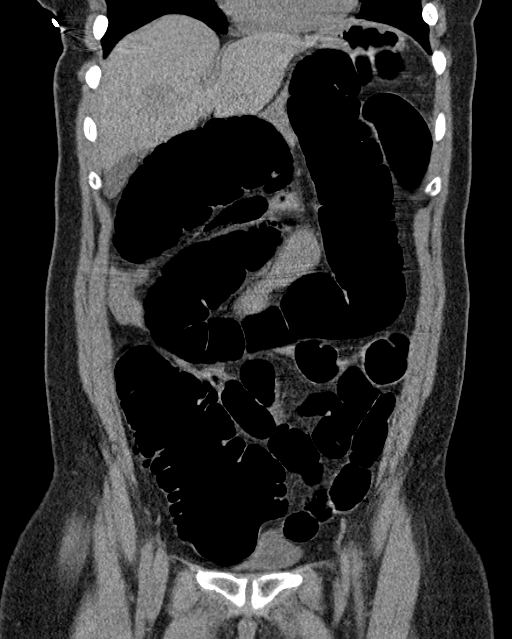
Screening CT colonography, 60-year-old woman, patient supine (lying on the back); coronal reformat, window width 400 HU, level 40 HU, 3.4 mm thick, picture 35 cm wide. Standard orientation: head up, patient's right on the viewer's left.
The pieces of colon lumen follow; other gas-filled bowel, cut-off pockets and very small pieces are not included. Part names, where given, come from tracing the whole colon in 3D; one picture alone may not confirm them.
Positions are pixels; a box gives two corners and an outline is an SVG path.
Colon lumen: 12 pieces.
1. Hepatic flexure running into the ascending colon, on the patient's right: outline M248 116L275 130L290 158L287 167L270 168L267 177L252 186L241 183L239 195L228 202L206 203L204 207L209 213L204 219L190 227L182 225L173 241L155 253L117 232L116 220L127 186L157 148L164 144L171 149L169 141L190 132L195 135L198 129L207 135L205 126L212 120L229 123Z; 5.0 cm wide; no fluid.
2. Ascending colon, on the patient's right: x1=116 y1=240 x2=141 y2=259; 0.7 cm wide; no fluid.
3. Stretch from the ascending colon to the cecum, on the patient's right: outline M138 347L160 357L166 369L192 376L199 388L208 385L195 398L196 407L215 392L201 411L216 404L225 412L234 433L218 445L241 440L237 464L248 447L257 446L283 470V479L274 484L284 491L271 497L277 506L284 504L283 511L260 521L248 554L207 557L190 534L180 536L182 523L175 518L184 511L174 515L171 506L182 498L171 501L169 495L181 488L167 490L158 481L172 464L152 470L167 447L144 454L122 405L144 382L121 397L118 392L117 365Z; 5.6 cm wide; no fluid.
4. Transverse colon, on the patient's right: outline M240 232L249 233L270 247L269 254L257 268H243L236 288L215 307L209 306L203 296L198 297L206 316L179 327L183 332L205 324V340L199 360L187 359L166 345L152 327V301L160 283L170 275L166 272L184 251Z; 3.8 cm wide; a trace of fluid.
5. Transverse colon, near the midline: x1=205 y1=320 x2=243 y2=361; 2.3 cm wide; filled with gas.
6. Transverse colon, near the midline: x1=245 y1=311 x2=288 y2=346; 2.0 cm wide; gas-filled, no fluid.
7. Transverse colon near the hepatic flexure, near the midline: x1=269 y1=173 x2=288 y2=189; 0.5 cm wide; gas only.
8. Transverse colon, on the patient's left: outline M321 51L344 56L358 80L354 94L331 83L359 105L356 118L339 125L361 123L368 135L358 142L377 145L380 161L373 167L388 173L391 196L381 200L392 208L384 221L395 229L404 291L390 321L343 337L294 335L282 309L298 282L317 276L330 279L351 306L327 255L319 211L326 204L288 111L298 66Z; 4.7 cm wide; filled with gas.
9. Sigmoid colon, on the patient's left: x1=297 y1=343 x2=335 y2=381; 2.1 cm wide; gas only.
10. Sigmoid colon, on the patient's left: outline M378 95H394L406 102L426 127L430 141L426 163L413 181H408L396 170L375 122L365 115L367 102Z; 3.1 cm wide; no fluid.
11. Sigmoid colon, on the patient's left: x1=366 y1=341 x2=404 y2=382; 2.4 cm wide; gas-filled, no fluid.
12. Left colic (splenic) flexure, on the patient's left: x1=380 y1=55 x2=396 y2=67; 0.8 cm wide; no fluid.